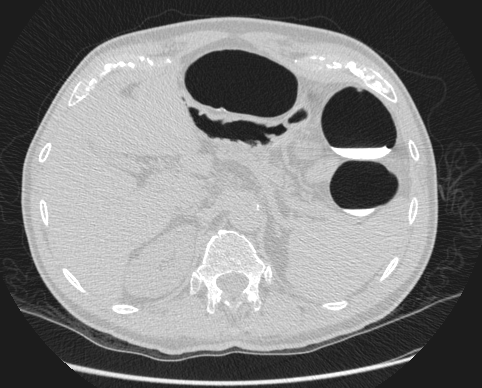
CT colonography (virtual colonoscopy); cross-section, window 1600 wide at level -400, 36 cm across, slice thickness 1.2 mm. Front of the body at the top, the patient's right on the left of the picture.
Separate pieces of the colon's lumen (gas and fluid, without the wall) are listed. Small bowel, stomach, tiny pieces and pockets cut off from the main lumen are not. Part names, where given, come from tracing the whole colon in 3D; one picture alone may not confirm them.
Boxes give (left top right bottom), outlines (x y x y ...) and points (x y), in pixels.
Patient supine (lying on the back): fluid settles along the back wall.
The slice lies about 12 cm above the iliac crests. Colon lumen: 3 pieces.
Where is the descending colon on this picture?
On the patient's left, (330 161 397 215), 3.8 cm wide, about 5% fluid, tagged bright, near 990 HU, up to 7 mm deep, fluid at (344 206 375 215).
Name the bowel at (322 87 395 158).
Transverse colon, 4.8 cm wide, fluid fills about 15%, tagged bright, near 1100 HU, up to 10 mm deep, fluid at (332 145 390 158).
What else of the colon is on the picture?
Transverse colon, near the midline, (185 50 296 116), 4.5 cm wide, filled with gas.